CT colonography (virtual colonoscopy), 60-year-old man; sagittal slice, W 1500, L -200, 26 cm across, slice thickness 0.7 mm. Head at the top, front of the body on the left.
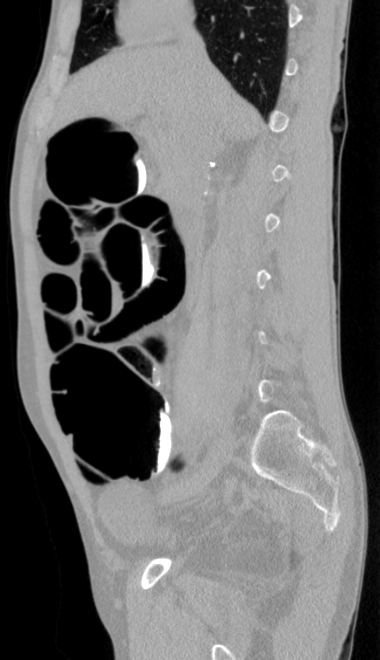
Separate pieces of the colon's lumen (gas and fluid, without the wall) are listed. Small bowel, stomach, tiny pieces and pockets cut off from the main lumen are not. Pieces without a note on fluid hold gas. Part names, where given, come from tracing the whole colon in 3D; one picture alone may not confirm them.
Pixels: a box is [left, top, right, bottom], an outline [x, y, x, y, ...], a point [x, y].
The fluid lies against the posterior wall of the bowel, so the patient is supine (lying on the back).
The plane lies 3 cm right of the midline. Colon lumen: 6 pieces.
Transverse colon at [46, 118, 145, 204]: 5.1 cm wide, fluid fills about 5%, tagged (760 HU), up to 10 mm deep, fluid at [132, 152, 145, 193]. Cecum at [51, 344, 169, 480]: 6.5 cm wide, about 5% fluid, contrast-tagged, about 1200 HU, up to 12 mm deep, fluid at [153, 405, 169, 475]. Transverse colon at outline [104, 208, 112, 209, 112, 218, 107, 224, 99, 228, 97, 228, 89, 219, 83, 218, 81, 215, 75, 214, 72, 210, 79, 209, 83, 212, 84, 215, 91, 218]: 0.9 cm wide. Cecum at [79, 463, 104, 482]: 0.6 cm wide. Transverse colon at outline [119, 224, 137, 231, 139, 244, 144, 243, 148, 248, 149, 262, 153, 267, 152, 278, 126, 297, 121, 287, 122, 283, 113, 278, 109, 272, 102, 246, 110, 229]: 2.9 cm wide, 15% of it is fluid, tagged bright, near 870 HU, up to 10 mm deep, fluid at [140, 243, 153, 286]. Cecum-ascending junction at [146, 339, 162, 359]: 0.8 cm wide.